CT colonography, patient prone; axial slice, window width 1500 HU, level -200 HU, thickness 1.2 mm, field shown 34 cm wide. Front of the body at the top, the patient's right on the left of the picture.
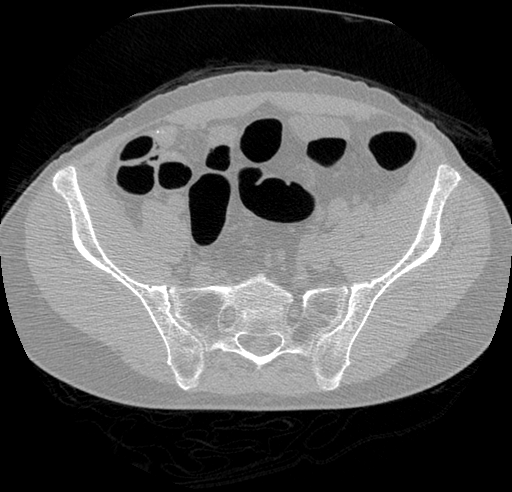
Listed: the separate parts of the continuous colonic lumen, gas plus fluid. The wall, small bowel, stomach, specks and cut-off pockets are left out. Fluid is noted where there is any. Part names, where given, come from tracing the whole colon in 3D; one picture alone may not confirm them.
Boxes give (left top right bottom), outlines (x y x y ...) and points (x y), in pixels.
Height: about 6 cm below the iliac crests. The open lumen of the colon shows in 2 places.
| Part | Side | Place | Width |
| --- | --- | --- | --- |
| sigmoid colon | on the patient's right | (189 174 229 244) | 2.5 cm |
| sigmoid colon | on the patient's left | (369 132 414 169) | 2.3 cm |